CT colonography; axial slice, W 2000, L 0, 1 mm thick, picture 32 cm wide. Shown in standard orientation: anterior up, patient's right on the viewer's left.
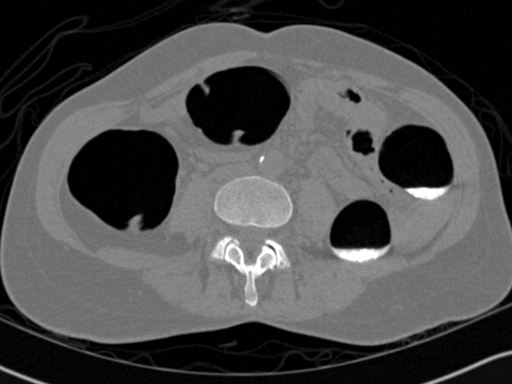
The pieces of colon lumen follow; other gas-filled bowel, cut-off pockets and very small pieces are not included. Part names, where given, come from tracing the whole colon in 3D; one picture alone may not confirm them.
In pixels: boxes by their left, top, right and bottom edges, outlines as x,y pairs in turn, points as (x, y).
Patient supine (face up): fluid settles along the back wall.
Height: about 2 cm above the iliac crests. Colon lumen: 4 pieces.
1. Colon, on the patient's right: (l=68, t=130, r=177, b=228); 5.4 cm wide; gas only.
2. Colon, near the midline: (l=186, t=67, r=289, b=144); 3.9 cm wide; gas-filled, no fluid.
3. Colon, on the patient's left: (l=330, t=201, r=389, b=261); 3.5 cm wide; 25% of it is fluid, contrast-tagged, about 1080 HU, up to 11 mm deep, fluid at (l=332, t=244, r=387, b=261).
4. Colon, on the patient's left: (l=379, t=125, r=452, b=199); 3.9 cm wide; 10% of it is fluid, contrast-tagged, about 1250 HU, up to 10 mm deep, fluid at (l=405, t=184, r=447, b=199).